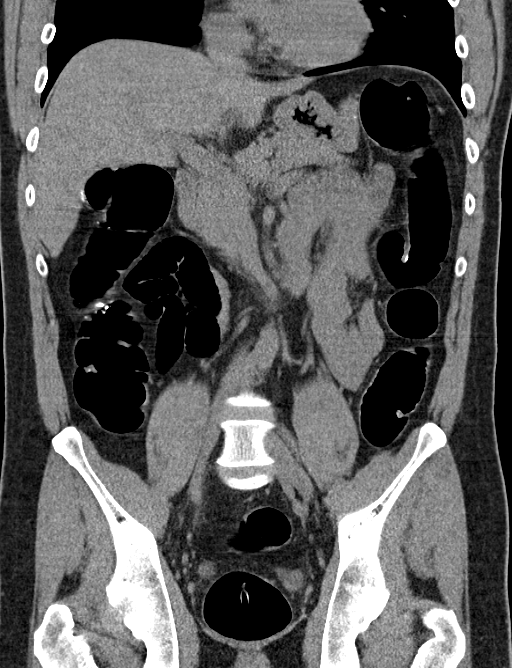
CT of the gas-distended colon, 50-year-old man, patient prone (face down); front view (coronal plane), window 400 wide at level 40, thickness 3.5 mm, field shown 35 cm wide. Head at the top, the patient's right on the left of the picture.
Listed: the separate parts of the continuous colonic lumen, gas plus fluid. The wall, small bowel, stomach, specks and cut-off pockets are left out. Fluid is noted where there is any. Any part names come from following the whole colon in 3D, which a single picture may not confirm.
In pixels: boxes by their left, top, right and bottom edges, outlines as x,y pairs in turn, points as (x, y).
10 separate pieces of colon lumen.
1. Transverse colon, on the patient's right: outline (102,233,140,235,144,237,144,242,137,254,130,258,123,268,104,264,106,269,116,275,99,292,80,299,73,291,74,273,82,264,82,259,90,259,89,251,93,237); 2.2 cm wide.
2. Ascending colon, on the patient's right: (l=75, t=306, r=147, b=431); 3.1 cm wide; gas-filled; some tagged residue lies along the wall.
3. Hepatic flexure, on the patient's right: (l=86, t=170, r=109, b=206); 1.4 cm wide.
4. Transverse colon running into the hepatic flexure, on the patient's right: (l=108, t=167, r=172, b=227); 3.9 cm wide.
5. Rectum, near the midline: (l=205, t=574, r=290, b=638); 4.4 cm wide.
6. Sigmoid colon, near the midline: outline (266,508,272,509,273,511,281,514,288,526,288,535,282,542,277,544,268,541,261,531,249,522,249,517,252,514); 1.9 cm wide.
7. Descending colon running into the splenic flexure, on the patient's left: (l=361, t=82, r=426, b=146); 3.3 cm wide.
8. Descending colon near the sigmoid colon, on the patient's left: outline (399,352,423,361,423,383,411,409,403,411,396,408,393,411,396,419,404,420,403,424,392,438,377,444,367,438,363,430,364,398,380,370); 3.1 cm wide.
9. Transverse colon, on the patient's left: outline (425,161,438,164,440,172,437,176,441,179,449,212,446,248,432,277,420,283,399,285,384,268,381,244,387,236,400,237,399,263,407,263,412,248,413,188,420,184,417,181,427,177,420,169); 2.7 cm wide.
10. Descending colon, on the patient's left: (l=388, t=291, r=435, b=336); 3.1 cm wide.